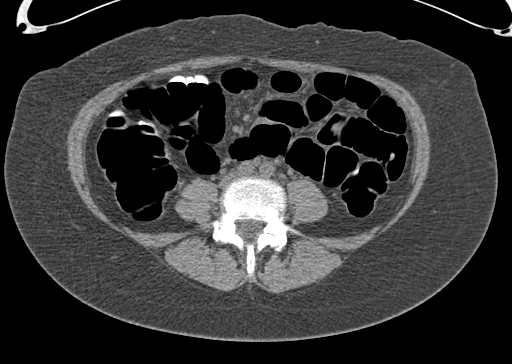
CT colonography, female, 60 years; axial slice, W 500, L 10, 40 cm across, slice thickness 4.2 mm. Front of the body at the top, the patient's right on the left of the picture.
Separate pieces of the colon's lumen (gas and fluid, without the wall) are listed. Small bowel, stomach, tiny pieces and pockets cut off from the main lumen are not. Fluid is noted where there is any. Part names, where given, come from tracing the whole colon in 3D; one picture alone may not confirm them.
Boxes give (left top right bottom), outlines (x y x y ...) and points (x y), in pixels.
The fluid lies against the anterior wall of the bowel, so the patient is prone.
Height: at the iliac crests. Colon lumen: 6 pieces.
Cecum near the ascending colon, on the patient's right, at outline (126 130 158 138 163 154 152 152 149 156 166 161 150 165 149 169 156 173 170 168 175 173 173 186 159 198 130 210 121 204 118 180 108 176 108 167 102 165 98 151 105 131): 3.6 cm wide. Cecum, on the patient's right, at (109 113 122 124): 0.8 cm wide, both gas and fluid. Upper cecum or lowest ascending colon, on the patient's right, at (139 206 160 218): 0.8 cm wide. Transverse colon, on the patient's right, at outline (176 77 200 77 205 79 206 82 203 84 201 96 195 109 176 118 162 120 154 114 149 105 158 90 163 89 168 99 171 99 172 95 168 85): 2.3 cm wide, fluid fills about 15%, tagged bright, near 800 HU, up to 6 mm deep, fluid at (171 77 206 84). Transverse colon, on the patient's right, at (176 126 189 137): 0.7 cm wide. Descending colon near the sigmoid colon, on the patient's left, at outline (368 163 378 165 384 178 382 178 381 181 385 184 385 187 383 191 380 191 376 187 364 183 362 185 363 187 373 198 368 212 357 215 350 211 345 198 352 185 350 183 345 187 343 187 343 185 349 179 356 177 363 166): 1.8 cm wide, gas-filled; some tagged residue lies along the wall.